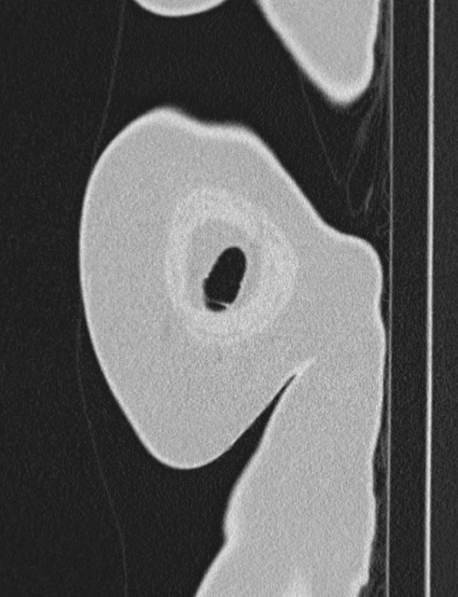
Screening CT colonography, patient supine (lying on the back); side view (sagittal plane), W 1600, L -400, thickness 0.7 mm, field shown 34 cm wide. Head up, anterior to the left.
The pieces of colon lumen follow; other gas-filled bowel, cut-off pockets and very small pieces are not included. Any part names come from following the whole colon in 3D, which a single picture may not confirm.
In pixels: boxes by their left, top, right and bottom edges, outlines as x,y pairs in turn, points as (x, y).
The plane lies 18 cm left of the midline. The open lumen of the colon shows in one place.
Colon at (l=205, t=248, r=244, b=309): 2.3 cm wide, no fluid.